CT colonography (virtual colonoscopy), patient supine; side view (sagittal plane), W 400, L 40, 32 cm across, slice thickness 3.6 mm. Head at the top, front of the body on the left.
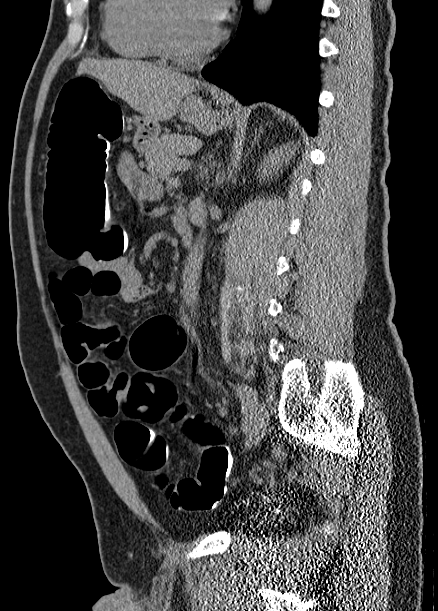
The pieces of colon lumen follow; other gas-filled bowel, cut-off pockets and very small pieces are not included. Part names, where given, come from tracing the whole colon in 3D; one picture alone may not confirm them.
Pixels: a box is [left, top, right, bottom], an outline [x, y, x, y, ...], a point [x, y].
The plane lies 3 cm left of the midline. Colon lumen: 7 pieces.
| Part | Place | Width | Content |
| --- | --- | --- | --- |
| transverse colon | [44, 79, 122, 258] | 4.4 cm | a little fluid, tagged (740 HU), up to 4 mm deep, fluid at [104, 204, 108, 218] |
| sigmoid colon | [115, 422, 149, 456] | 2.1 cm | gas-filled; some tagged residue lies along the wall |
| sigmoid colon | outline [160, 381, 166, 382, 171, 386, 174, 399, 156, 420, 150, 420, 147, 416, 154, 406, 149, 403, 136, 403, 129, 400, 130, 390, 131, 387, 135, 385, 143, 385, 153, 397, 157, 398, 157, 387, 160, 384] | 1.3 cm | no fluid |
| sigmoid colon | [130, 316, 178, 368] | 3.3 cm | gas only |
| sigmoid colon | outline [158, 440, 161, 440, 164, 444, 164, 459, 160, 464, 153, 466, 152, 468, 145, 462, 148, 457, 152, 454] | 1.0 cm | filled with gas |
| sigmoid colon | outline [222, 447, 231, 456, 231, 466, 228, 475, 223, 479, 221, 496, 218, 499, 214, 498, 208, 508, 198, 508, 197, 506, 186, 508, 182, 503, 179, 483, 192, 480, 199, 489, 203, 489, 205, 486, 198, 476, 203, 457, 206, 451] | 2.1 cm | fluid fills about 5%, tagged bright, near 1050 HU, up to 6 mm deep, fluid at [224, 452, 231, 478] |
| sigmoid colon | [196, 427, 220, 443] | 1.0 cm | no fluid |